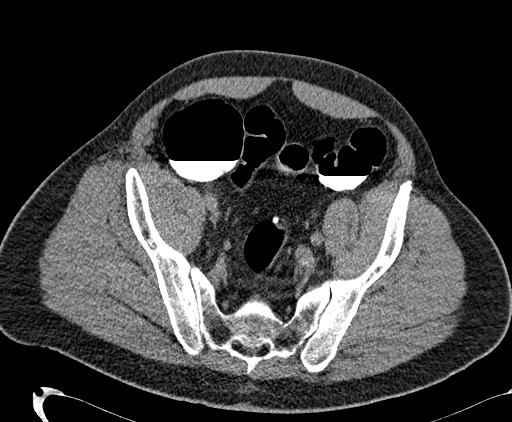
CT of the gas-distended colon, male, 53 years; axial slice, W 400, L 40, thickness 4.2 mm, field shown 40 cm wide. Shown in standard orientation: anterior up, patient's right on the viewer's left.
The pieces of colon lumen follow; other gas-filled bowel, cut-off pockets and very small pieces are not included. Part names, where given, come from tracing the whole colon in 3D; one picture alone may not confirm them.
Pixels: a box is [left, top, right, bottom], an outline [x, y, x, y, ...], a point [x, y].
Patient supine: fluid settles along the back wall.
The slice lies about 8 cm below the iliac crests. 5 separate pieces of colon lumen.
Cecum, on the patient's right, at [165, 101, 242, 181]: 5.5 cm wide, fluid fills about 20%, tagged bright, near 920 HU, up to 20 mm deep, fluid at [170, 157, 235, 181]. Sigmoid colon near the rectum, near the midline, at [246, 223, 281, 265]: 2.3 cm wide, gas only. Sigmoid colon, near the midline, at [280, 146, 307, 168]: 1.5 cm wide, no fluid. Sigmoid colon, on the patient's left, at [314, 145, 328, 159]: 0.5 cm wide, gas only. Sigmoid colon, on the patient's left, at outline [365, 129, 376, 131, 383, 140, 383, 152, 378, 163, 371, 163, 362, 181, 353, 187, 336, 190, 321, 182, 320, 161, 334, 154, 331, 165, 337, 168, 341, 151, 347, 147, 356, 152, 358, 148, 353, 144, 353, 136]: 2.3 cm wide, fluid fills about 25%, contrast-tagged, about 890 HU, up to 14 mm deep, fluid at [320, 173, 364, 190].